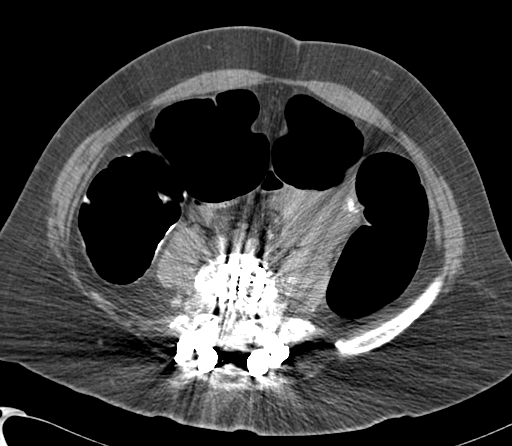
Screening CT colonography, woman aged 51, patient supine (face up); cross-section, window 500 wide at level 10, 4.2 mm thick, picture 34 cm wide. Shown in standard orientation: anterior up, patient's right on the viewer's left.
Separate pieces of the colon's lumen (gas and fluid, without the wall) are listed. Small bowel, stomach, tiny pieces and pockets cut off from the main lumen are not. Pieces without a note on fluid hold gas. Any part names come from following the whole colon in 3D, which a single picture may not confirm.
Positions are pixels; a box gives two corners and an outline is an SVG path.
The slice lies at the top of the iliac crests. 4 separate pieces of colon lumen.
1. Colonic loop, on the patient's right: x1=79 y1=154 x2=181 y2=282; 5.1 cm wide; gas-filled; some tagged residue lies along the wall.
2. Colonic loop, near the midline: x1=156 y1=91 x2=267 y2=201; 5.4 cm wide.
3. Colonic loop, on the patient's left: x1=273 y1=97 x2=361 y2=188; 4.3 cm wide.
4. Colonic loop, on the patient's left: outline M378 154L394 155L412 165L426 201L424 241L415 269L399 293L369 310L340 312L331 307L327 293L351 237L363 226H374L365 215L367 205L358 196L357 177L365 161Z; 4.8 cm wide.